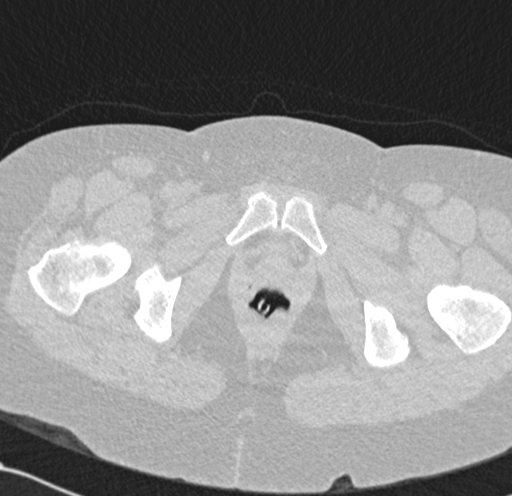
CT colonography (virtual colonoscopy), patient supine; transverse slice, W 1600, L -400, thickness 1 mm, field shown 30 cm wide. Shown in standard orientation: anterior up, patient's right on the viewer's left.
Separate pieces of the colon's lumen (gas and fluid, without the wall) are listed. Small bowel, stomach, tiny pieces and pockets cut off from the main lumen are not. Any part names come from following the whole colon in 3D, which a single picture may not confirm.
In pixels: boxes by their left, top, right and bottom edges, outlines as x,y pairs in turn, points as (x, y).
The slice lies about 16 cm below the iliac crests. The open lumen of the colon shows in one place.
1. Rectum, near the midline: outline (265,291,268,294,274,293,281,295,288,301,287,307,286,308,282,305,276,306,266,316,270,310,271,305,267,303,264,309,262,309,262,306,265,302,264,297,261,297,259,299,256,304,256,308,251,306,250,304,254,300,256,295,260,292); 0.8 cm wide; no fluid.